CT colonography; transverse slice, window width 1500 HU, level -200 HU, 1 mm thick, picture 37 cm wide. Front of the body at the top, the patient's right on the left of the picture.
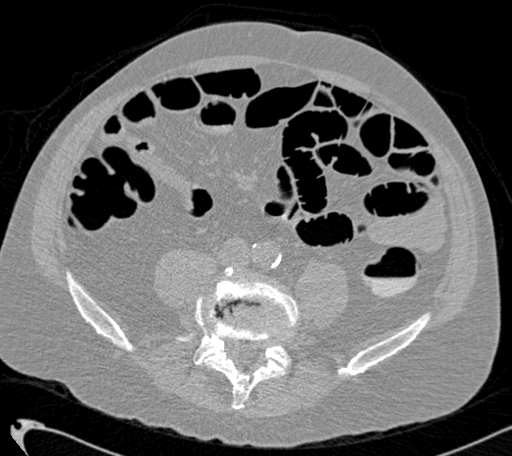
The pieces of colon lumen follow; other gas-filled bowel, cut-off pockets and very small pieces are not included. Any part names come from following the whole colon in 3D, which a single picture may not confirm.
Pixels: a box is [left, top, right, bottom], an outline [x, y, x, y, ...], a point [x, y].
Patient supine (lying on the back): fluid settles along the posterior wall.
Height: about 1 cm below the iliac crests. The open lumen of the colon shows in 2 places.
Ascending colon near the cecum, on the patient's right, at outline [111, 147, 122, 150, 133, 165, 149, 176, 153, 196, 143, 200, 138, 190, 132, 189, 125, 180, 123, 194, 135, 202, 133, 212, 126, 217, 111, 214, 99, 227, 88, 229, 72, 211, 71, 195, 80, 197, 85, 194, 84, 189, 75, 187, 73, 183, 76, 176, 82, 180, 87, 178, 82, 165, 89, 158, 98, 160, 108, 175, 114, 175, 115, 169, 103, 156, 104, 151]: 2.9 cm wide, no fluid. Junction of the sigmoid and descending colon, on the patient's left, at [364, 248, 415, 296]: 2.7 cm wide, about 45% fluid, tagged bright, near 210 HU, up to 16 mm deep, fluid at [364, 275, 415, 296].
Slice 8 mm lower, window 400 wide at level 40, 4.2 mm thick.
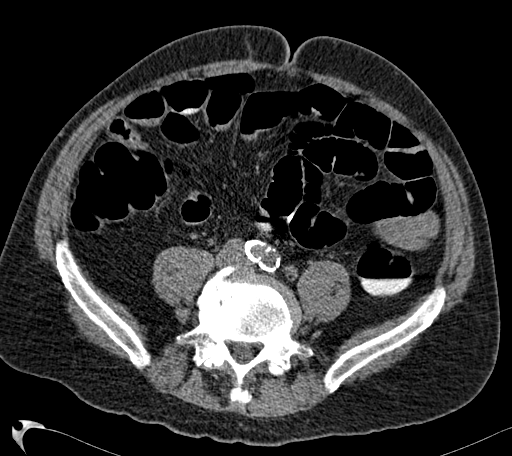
3 separate pieces of colon lumen.
Ascending colon near the right colic (hepatic) flexure, on the patient's right, at outline [76, 204, 79, 204, 97, 223, 94, 228, 84, 229, 79, 227, 74, 222, 73, 208]: 1.2 cm wide, gas only. Upper cecum or lowest ascending colon, on the patient's right, at outline [111, 143, 122, 146, 134, 162, 142, 162, 146, 156, 156, 161, 165, 185, 160, 193, 154, 185, 151, 186, 153, 199, 147, 207, 135, 205, 128, 197, 126, 212, 119, 217, 97, 213, 78, 196, 85, 165, 91, 164, 101, 178, 107, 174, 96, 155]: 2.8 cm wide, filled with gas. Junction of the sigmoid and descending colon, on the patient's left, at [359, 250, 410, 294]: 2.3 cm wide, fluid fills about 45%, tagged (200 HU), up to 14 mm deep, fluid at [360, 275, 410, 294].
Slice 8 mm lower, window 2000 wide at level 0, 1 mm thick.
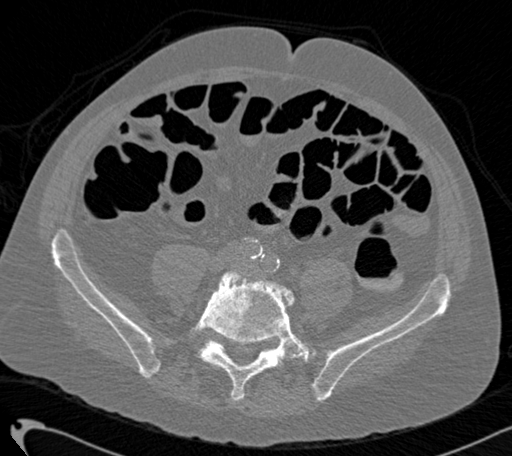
3 separate pieces of colon lumen.
Cecum near the ascending colon, on the patient's right, at [84, 143, 166, 218]: 3.4 cm wide, no fluid. Cecum, on the patient's right, at [171, 152, 201, 192]: 2.0 cm wide, gas only. Junction of the sigmoid and descending colon, on the patient's left, at [355, 238, 395, 287]: 2.6 cm wide, 15% of it is fluid, near 160 HU, up to 9 mm deep, fluid at [359, 275, 384, 287].